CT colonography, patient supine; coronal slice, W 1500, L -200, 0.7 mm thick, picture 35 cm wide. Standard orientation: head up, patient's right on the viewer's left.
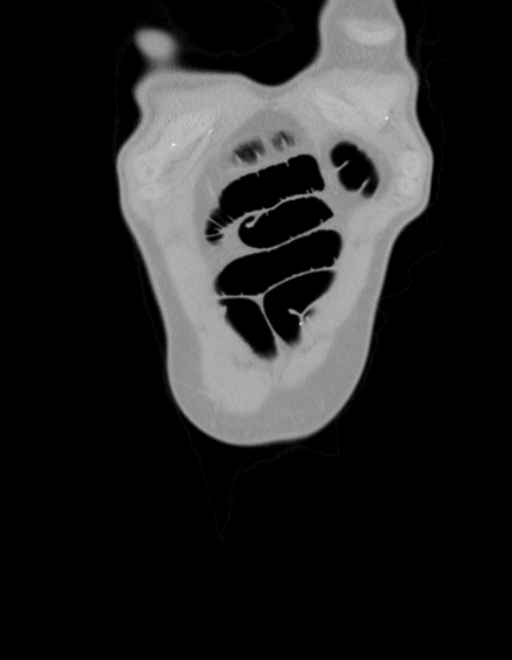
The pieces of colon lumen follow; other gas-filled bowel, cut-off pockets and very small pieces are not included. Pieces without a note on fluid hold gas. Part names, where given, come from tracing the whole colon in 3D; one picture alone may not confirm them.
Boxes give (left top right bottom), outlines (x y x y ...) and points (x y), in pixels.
One piece of colon lumen.
1. Transverse colon, on the patient's left: outline (342 144 354 146 372 166 372 172 376 182 371 192 365 191 370 180 369 176 358 187 350 187 349 189 342 182 340 171 349 163 349 160 345 159 337 165 332 157 332 153 336 147); 1.6 cm wide.